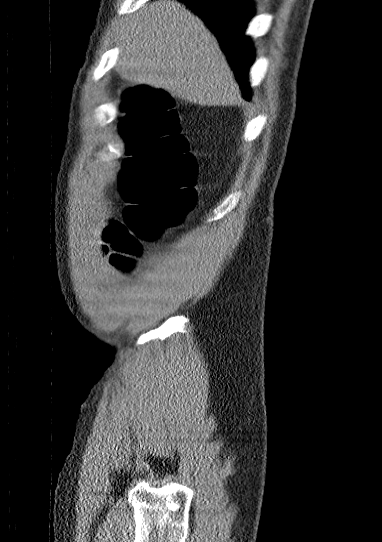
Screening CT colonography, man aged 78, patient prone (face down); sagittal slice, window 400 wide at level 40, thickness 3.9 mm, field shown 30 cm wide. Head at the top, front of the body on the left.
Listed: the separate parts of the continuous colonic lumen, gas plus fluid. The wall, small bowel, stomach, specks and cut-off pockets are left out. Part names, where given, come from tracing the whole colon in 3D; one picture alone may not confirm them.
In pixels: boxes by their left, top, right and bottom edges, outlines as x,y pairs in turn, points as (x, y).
The plane lies 13 cm right of the midline. The open lumen of the colon shows in one place.
1. Colonic loop: (l=121, t=88, r=195, b=234); 4.2 cm wide; no fluid.